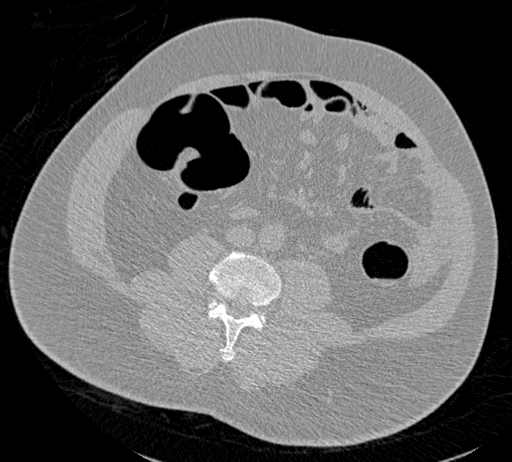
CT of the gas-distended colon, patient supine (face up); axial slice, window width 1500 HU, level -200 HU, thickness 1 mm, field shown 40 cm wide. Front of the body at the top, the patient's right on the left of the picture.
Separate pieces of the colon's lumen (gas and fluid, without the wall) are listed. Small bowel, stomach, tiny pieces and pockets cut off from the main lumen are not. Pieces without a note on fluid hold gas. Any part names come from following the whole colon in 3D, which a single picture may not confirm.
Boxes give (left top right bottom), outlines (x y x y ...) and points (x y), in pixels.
Level: about 3 cm above the top of the iliac crests. The open lumen of the colon shows in 2 places.
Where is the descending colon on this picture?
On the patient's left, (363 242 407 278), 2.6 cm wide.
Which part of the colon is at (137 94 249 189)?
Cecum near the ascending colon, 3.6 cm wide.